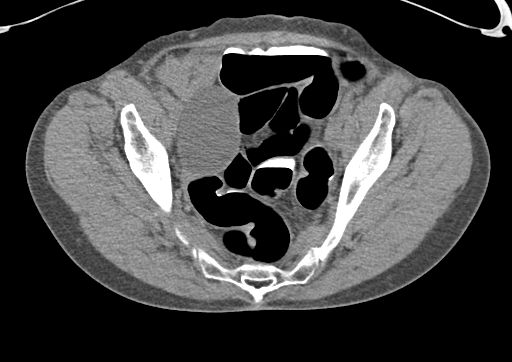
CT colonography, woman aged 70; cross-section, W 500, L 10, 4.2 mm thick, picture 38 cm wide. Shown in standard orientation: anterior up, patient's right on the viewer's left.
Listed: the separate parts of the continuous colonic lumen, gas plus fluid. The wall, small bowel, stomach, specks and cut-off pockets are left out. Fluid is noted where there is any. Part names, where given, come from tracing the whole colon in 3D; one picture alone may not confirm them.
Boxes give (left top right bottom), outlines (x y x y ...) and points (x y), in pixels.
Position: prone (lying on the front), as the fluid layers on the anterior side.
Level: about 8 cm below the top of the iliac crests. 6 separate pieces of colon lumen.
1. Sigmoid colon, near the midline: outline (211 178 220 181 214 190 216 197 244 194 279 219 287 231 288 241 278 257 271 260 254 257 258 243 257 235 252 232 257 224 255 220 219 225 206 219 198 210 189 187 195 182); 2.3 cm wide; gas-filled; some tagged residue lies along the wall.
2. Sigmoid colon, near the midline: outline (252 45 310 46 324 51 336 85 335 98 327 113 312 116 302 106 302 95 313 83 314 73 244 93 228 87 221 78 225 50 231 46); 3.4 cm wide; fluid fills about 20%, tagged bright, near 700 HU, up to 10 mm deep, fluid at (225 45 326 58).
3. Sigmoid colon, near the midline: (226 233 247 253); 1.3 cm wide.
4. Sigmoid colon, near the midline: (252 159 291 193); 1.9 cm wide; fluid fills about 25%, tagged bright, near 710 HU, up to 10 mm deep, fluid at (263 159 291 171).
5. Sigmoid colon, on the patient's left: outline (314 150 323 152 330 162 332 172 326 178 324 196 315 206 307 207 298 198 298 186 303 179 312 173 304 163 306 157); 2.0 cm wide.
6. Sigmoid colon, on the patient's left: (347 63 361 76); 1.0 cm wide.